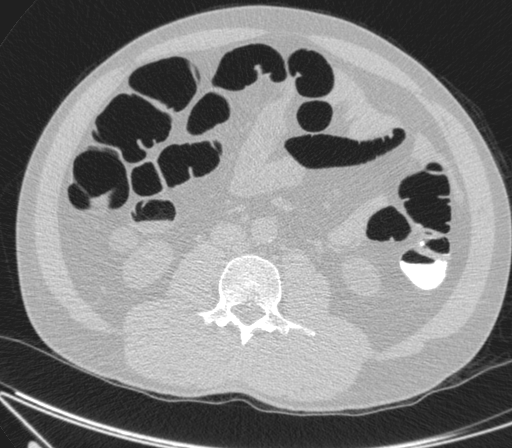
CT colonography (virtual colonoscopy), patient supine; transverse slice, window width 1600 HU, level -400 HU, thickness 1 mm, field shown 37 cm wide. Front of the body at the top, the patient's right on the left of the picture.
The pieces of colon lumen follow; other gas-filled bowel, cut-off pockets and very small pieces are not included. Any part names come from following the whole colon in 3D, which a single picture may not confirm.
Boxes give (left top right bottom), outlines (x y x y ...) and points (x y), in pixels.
Height: about 5 cm above the top of the iliac crests. Colon lumen: 7 pieces.
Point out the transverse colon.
On the patient's right, outline (122 94 141 98 169 119 170 127 164 139 157 141 152 138 152 144 148 147 140 138 135 140 145 154 136 161 128 161 119 146 99 141 93 135 100 136 97 118), 3.3 cm wide, gas only; on the patient's right, outline (175 57 185 60 195 84 193 94 178 110 158 98 135 89 129 82 132 74 139 68), 3.1 cm wide, no fluid.
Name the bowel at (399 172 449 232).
Descending colon, 2.3 cm wide, no fluid.
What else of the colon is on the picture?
Ascending colon, on the patient's right, (69 184 88 207), 1.1 cm wide, gas only.
Ascending colon, on the patient's right, (74 150 128 207), 3.0 cm wide, filled with gas.
Descending colon, on the patient's left, (401 251 445 289), 2.1 cm wide, 85% of it is fluid, tagged (680 HU), up to 22 mm deep, fluid at (401 260 445 289).
Descending colon, on the patient's left, (427 238 448 251), 0.8 cm wide, gas-filled, no fluid.
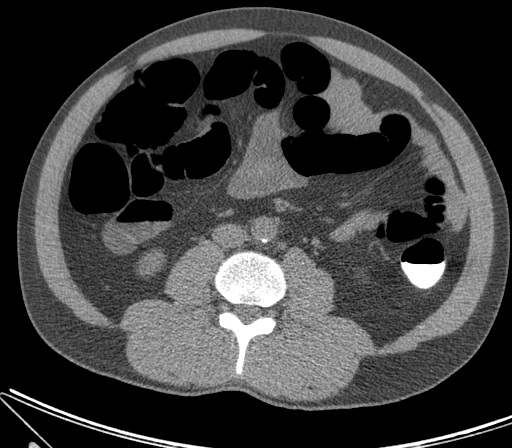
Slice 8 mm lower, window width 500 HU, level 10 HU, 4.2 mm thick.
Colon lumen: 3 pieces.
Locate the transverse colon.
On the patient's right, outline (175 60 190 64 197 79 182 101 163 102 168 108 183 111 180 124 170 130 164 142 152 142 148 138 143 147 135 141 106 138 98 132 98 126 104 125 104 117 108 121 112 117 108 110 112 101 134 87 151 98 147 71 156 64 167 65), 3.5 cm wide, no fluid.
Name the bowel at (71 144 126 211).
Ascending colon, 3.9 cm wide, no fluid.
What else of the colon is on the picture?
Descending colon, on the patient's left, (402 240 443 288), 2.4 cm wide, fluid fills about 60%, tagged (620 HU), up to 23 mm deep, fluid at (402 257 443 288).
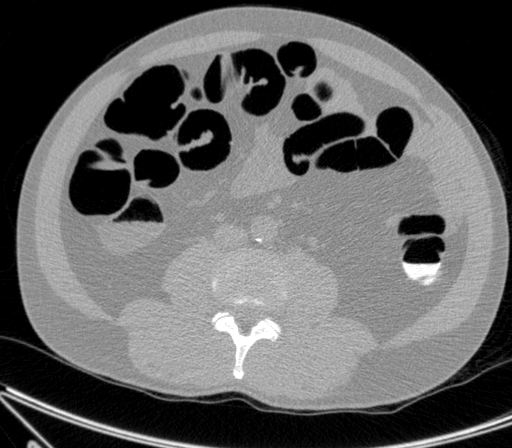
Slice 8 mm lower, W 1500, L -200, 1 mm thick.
Colon lumen: 4 pieces.
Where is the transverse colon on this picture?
On the patient's right, (105 65 184 138), 3.4 cm wide, filled with gas.
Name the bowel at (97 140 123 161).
Ascending colon, 0.9 cm wide, gas-filled, no fluid.
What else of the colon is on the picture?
Ascending colon, on the patient's right, (70 151 129 213), 3.2 cm wide, gas only.
Descending colon, on the patient's left, (403 237 443 284), 2.5 cm wide, about 45% fluid, tagged (550 HU), up to 18 mm deep, fluid at (403 260 440 284).